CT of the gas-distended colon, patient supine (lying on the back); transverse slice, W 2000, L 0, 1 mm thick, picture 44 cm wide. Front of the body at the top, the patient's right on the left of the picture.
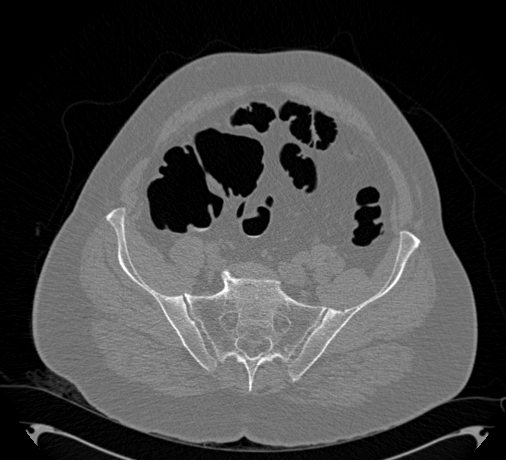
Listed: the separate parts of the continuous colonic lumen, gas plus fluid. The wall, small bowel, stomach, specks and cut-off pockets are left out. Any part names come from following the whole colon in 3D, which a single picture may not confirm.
Positions are pixels; a box gives two corners and an outline is an SVG path.
Height: about 7 cm below the iliac crests. Colon lumen: 5 pieces.
1. Cecum near the ascending colon, on the patient's right: outline M186 146L192 148L208 191L222 200L220 211L215 216L213 205L207 204L210 221L204 230L195 229L191 222L182 232L172 230L165 223L163 228H158L151 216L148 188L155 180L164 177L159 169L168 165L165 154L174 147L188 154Z; 4.6 cm wide; filled with gas.
2. Cecum, near the midline: x1=195 y1=129 x2=262 y2=196; 4.4 cm wide; gas-filled, no fluid.
3. Sigmoid colon, near the midline: outline M259 207H263L268 211V222L265 228L260 233L248 234L245 232L243 228V221L258 217L260 215L258 211Z; 1.4 cm wide; gas only.
4. Sigmoid colon, on the patient's left: outline M286 144H294L299 148V151L295 154L297 157H300L303 160L309 158L312 161L315 171V183L311 191L306 190L309 187L308 184H304L300 188L297 187L294 184V178L290 175L289 170L285 169L281 163V152Z; 2.0 cm wide; gas-filled, no fluid.
5. Sigmoid colon near the descending colon, on the patient's left: x1=353 y1=187 x2=381 y2=245; 1.7 cm wide; gas-filled, no fluid.